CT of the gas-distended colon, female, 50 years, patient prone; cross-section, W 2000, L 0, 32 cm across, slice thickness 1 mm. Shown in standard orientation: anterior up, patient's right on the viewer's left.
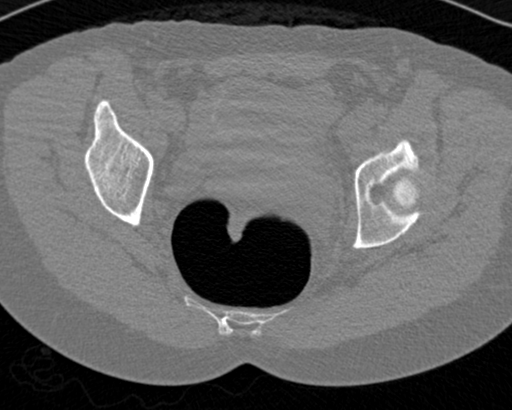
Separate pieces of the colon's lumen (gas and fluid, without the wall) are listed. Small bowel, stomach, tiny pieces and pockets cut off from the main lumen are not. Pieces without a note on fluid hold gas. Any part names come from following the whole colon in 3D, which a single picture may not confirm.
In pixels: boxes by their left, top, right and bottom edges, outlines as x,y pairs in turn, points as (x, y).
Level: about 13 cm below the iliac crests. One piece of colon lumen.
1. Rectum near the sigmoid colon, across the midline: (l=172, t=201, r=310, b=306); 5.0 cm wide.
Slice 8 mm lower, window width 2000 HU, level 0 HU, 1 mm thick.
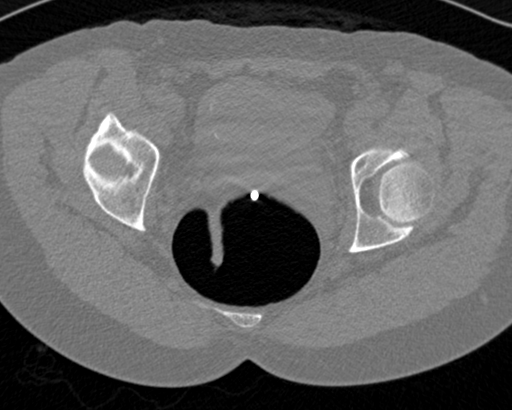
The open lumen of the colon shows in one place.
1. Rectum near the sigmoid colon, across the midline: (l=173, t=194, r=319, b=305); 5.8 cm wide; gas-filled; some tagged residue lies along the wall.
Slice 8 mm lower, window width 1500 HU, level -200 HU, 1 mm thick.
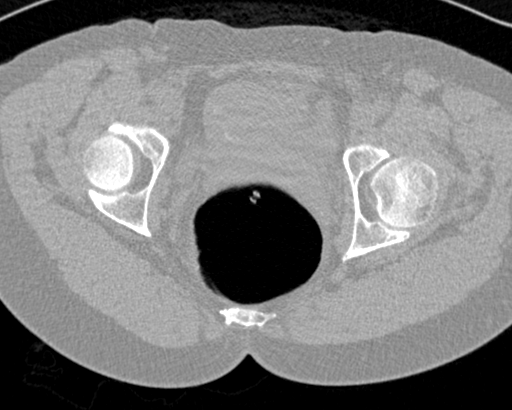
One piece of colon lumen.
1. Rectum, near the midline: (l=195, t=186, r=321, b=303); 7.1 cm wide.